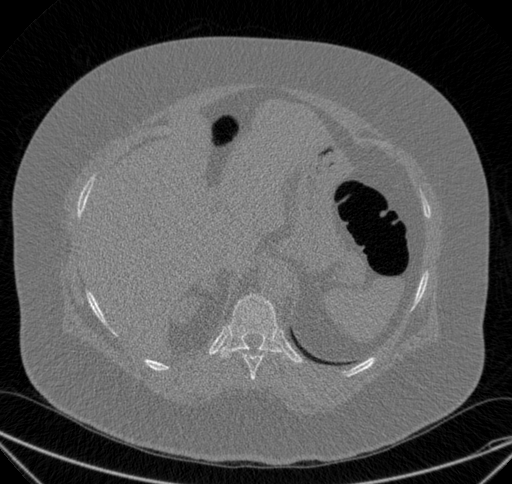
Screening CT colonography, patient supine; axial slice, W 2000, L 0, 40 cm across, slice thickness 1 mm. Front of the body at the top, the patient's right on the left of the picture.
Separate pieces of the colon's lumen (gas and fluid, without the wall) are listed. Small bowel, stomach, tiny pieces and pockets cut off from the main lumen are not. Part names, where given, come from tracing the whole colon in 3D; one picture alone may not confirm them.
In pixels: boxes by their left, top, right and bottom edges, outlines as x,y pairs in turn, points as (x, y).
The slice lies about 18 cm above the iliac crests. 2 separate pieces of colon lumen.
1. Loop of colon, near the midline: (l=213, t=117, r=237, b=143); 1.4 cm wide; gas-filled, no fluid.
2. Loop of colon, on the patient's left: outline (346,182,356,182,376,191,386,203,378,216,383,218,393,211,396,218,390,224,394,226,400,221,403,225,407,261,401,272,383,274,375,270,363,251,366,246,357,243,347,228,349,221,340,216,338,207,352,194,335,199,337,190); 3.1 cm wide; gas-filled, no fluid.